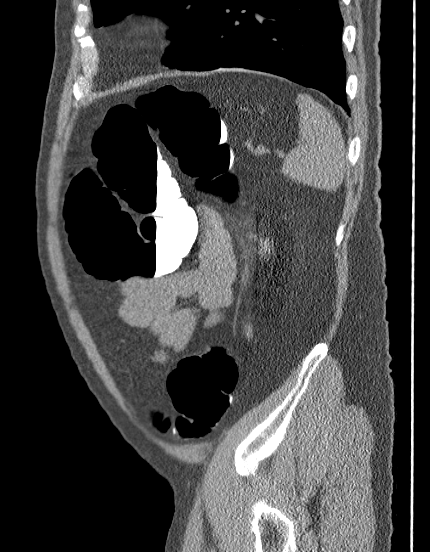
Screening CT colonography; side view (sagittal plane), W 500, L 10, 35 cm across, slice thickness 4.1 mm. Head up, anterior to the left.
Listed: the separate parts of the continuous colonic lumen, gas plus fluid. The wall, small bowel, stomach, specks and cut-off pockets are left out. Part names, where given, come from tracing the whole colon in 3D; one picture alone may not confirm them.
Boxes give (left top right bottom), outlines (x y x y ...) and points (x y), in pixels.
Position: supine (face up), as the fluid layers on the back side.
The plane lies 10 cm left of the midline. 5 separate pieces of colon lumen.
Transverse colon at outline (83 171 94 175 99 182 95 189 105 188 115 199 117 211 129 216 143 244 155 242 142 231 148 218 196 219 195 239 175 269 157 276 129 274 117 279 99 277 86 270 84 261 77 257 80 249 74 251 70 243 72 231 66 228 65 214 69 188): 4.8 cm wide, fluid fills about 25%, tagged (920 HU), up to 37 mm deep, fluid at (153 218 197 276). Transverse colon at outline (118 106 130 107 138 113 176 182 179 197 193 212 139 211 120 194 128 191 128 186 117 190 107 183 99 170 100 160 107 158 96 155 93 143 107 114): 4.2 cm wide, about 20% fluid, contrast-tagged, about 890 HU, up to 33 mm deep, fluid at (154 152 193 212). Splenic flexure running into the transverse colon at (138 95 153 124): 1.2 cm wide, gas-filled, no fluid. Descending colon running into the splenic flexure at outline (166 86 183 94 200 96 207 110 213 109 222 120 226 139 214 146 225 145 232 153 232 164 212 175 206 185 225 175 231 180 229 191 208 189 200 184 200 174 192 175 182 168 183 154 175 155 161 139 158 90): 4.3 cm wide, fluid fills about 5%, tagged (800 HU), up to 8 mm deep, fluid at (217 124 226 142) and (228 151 233 166). Junction of the sigmoid and descending colon at (168 350 236 433): 3.9 cm wide, no fluid.